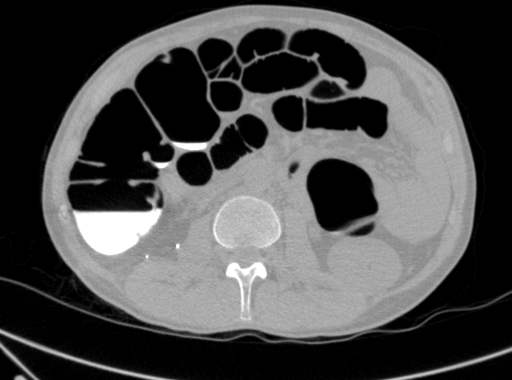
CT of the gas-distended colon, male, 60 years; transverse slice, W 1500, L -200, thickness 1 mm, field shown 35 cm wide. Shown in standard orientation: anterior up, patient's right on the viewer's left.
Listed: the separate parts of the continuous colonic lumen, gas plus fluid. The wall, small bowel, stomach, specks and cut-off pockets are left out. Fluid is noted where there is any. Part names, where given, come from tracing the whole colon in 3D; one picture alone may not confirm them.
Positions are pixels; a box gives two corners and an outline is an SVG path.
The fluid lies against the back wall of the bowel, so the patient is supine (face up).
The slice lies about 7 cm above the top of the iliac crests. 3 separate pieces of colon lumen.
Hepatic flexure, on the patient's right, at outline M124 89L134 93L160 136L158 144L169 145L172 155L167 165L158 167L150 152L144 150L141 159L157 170L156 176L126 180L133 188L152 184L151 195L144 199L150 210L160 207V214L147 236L124 251L102 253L93 249L80 232L68 190L71 185L96 186L108 179H71L70 175L76 162L98 168L106 165L79 157L96 117Z: 4.7 cm wide, fluid fills about 30%, tagged (780 HU), up to 32 mm deep, fluid at x1=156 y1=161 x2=168 y2=167 and x1=73 y1=207 x2=160 y2=253. Transverse colon, on the patient's right, at outline M177 48L186 49L194 56L205 78V99L219 120L201 149L176 145L136 87V79L147 65L159 56H162L160 62L169 64L170 52Z: 4.1 cm wide, fluid fills about 5%, tagged bright, near 1010 HU, up to 6 mm deep, fluid at x1=175 y1=141 x2=206 y2=149. Descending colon, on the patient's left, at x1=307 y1=159 x2=376 y2=229: 4.1 cm wide.
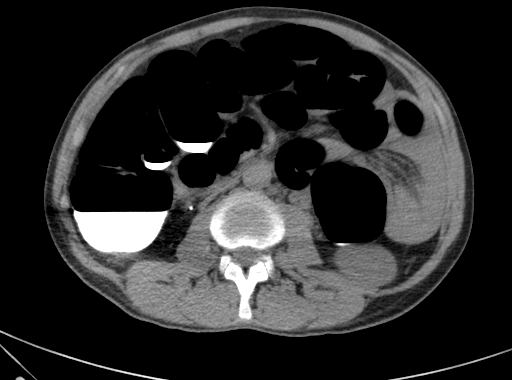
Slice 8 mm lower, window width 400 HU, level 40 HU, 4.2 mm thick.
5 separate pieces of colon lumen.
Ascending colon near the hepatic flexure, on the patient's right, at x1=72 y1=171 x2=170 y2=251: 4.9 cm wide, 50% of it is fluid, tagged bright, near 750 HU, up to 30 mm deep, fluid at x1=75 y1=208 x2=166 y2=251. Hepatic flexure, on the patient's right, at outline M122 88L140 114L159 128L174 147L173 151L163 145L159 147V151L168 157V164L163 168H150L144 151L137 155L140 166L81 160L82 150L99 115Z: 3.6 cm wide, about 5% fluid, tagged bright, near 1070 HU, up to 6 mm deep, fluid at x1=148 y1=160 x2=168 y2=168. Transverse colon running into the hepatic flexure, on the patient's right, at outline M135 80L141 81L148 98L149 105L156 118L127 85L128 83Z: 0.9 cm wide. Transverse colon, on the patient's right, at outline M170 52L187 56L182 68L186 75L193 76L196 66L199 68L206 101L220 124L208 148L199 152L182 148L171 133L165 100L159 86L149 77L152 63Z: 3.2 cm wide, fluid fills about 5%, tagged bright, near 1200 HU, up to 9 mm deep, fluid at x1=177 y1=140 x2=209 y2=152. Descending colon, on the patient's left, at x1=313 y1=165 x2=384 y2=245: 4.5 cm wide, under 5% fluid, up to 3 mm deep, fluid at x1=336 y1=241 x2=353 y2=245.
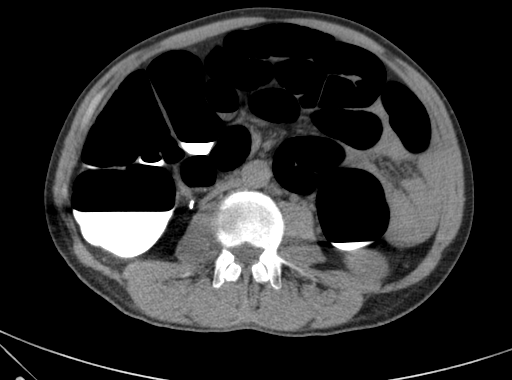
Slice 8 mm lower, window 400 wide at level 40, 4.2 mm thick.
The open lumen of the colon shows in 4 places.
Ascending colon near the hepatic flexure, on the patient's right, at x1=73 y1=166 x2=173 y2=256: 5.3 cm wide, fluid fills about 50%, contrast-tagged, about 740 HU, up to 33 mm deep, fluid at x1=75 y1=208 x2=171 y2=256. Transverse colon running into the hepatic flexure, on the patient's right, at outline M140 71L144 73L167 135L182 155L168 160L158 149L155 153L160 164L157 165L145 160L142 153L126 163L102 165L85 160V147L93 127L103 128L97 122L99 117L116 92L124 104H132L121 86Z: 3.4 cm wide, gas, with bright residue at its wall. Transverse colon, on the patient's right, at outline M173 52H184L197 59L202 70V99L220 122L212 145L202 155L184 148L149 70L155 60Z: 3.3 cm wide, 10% of it is fluid, tagged bright, near 1200 HU, up to 10 mm deep, fluid at x1=183 y1=141 x2=212 y2=155. Descending colon, on the patient's left, at x1=318 y1=170 x2=387 y2=249: 4.3 cm wide, fluid fills about 10%, tagged bright, near 550 HU, up to 8 mm deep, fluid at x1=332 y1=238 x2=374 y2=249.